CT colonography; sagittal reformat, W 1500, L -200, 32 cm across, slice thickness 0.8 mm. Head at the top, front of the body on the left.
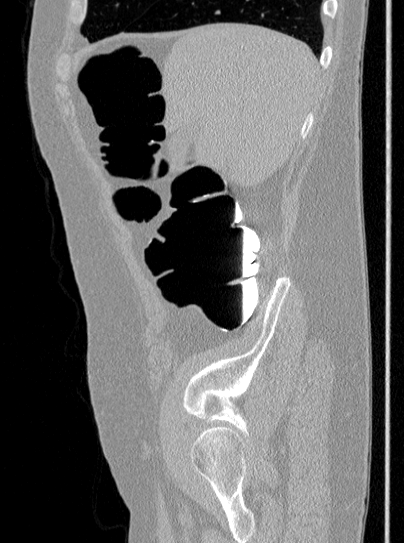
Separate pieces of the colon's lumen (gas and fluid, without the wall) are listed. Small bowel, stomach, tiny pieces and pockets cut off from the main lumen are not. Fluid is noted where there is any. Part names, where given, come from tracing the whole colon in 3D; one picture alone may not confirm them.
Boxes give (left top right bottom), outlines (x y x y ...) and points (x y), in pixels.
Patient supine (face up): fluid settles along the posterior wall.
The plane lies 11 cm right of the midline. Colon lumen: 3 pieces.
Transverse colon near the hepatic flexure at (78 46 164 178): 5.0 cm wide. Stretch from the ascending colon to the cecum at outline (198 166 217 174 223 189 187 201 232 198 241 218 237 225 230 221 228 226 249 228 260 240 254 278 257 300 251 317 231 329 216 324 196 303 180 306 168 300 157 282 174 269 154 275 145 259 145 249 153 239 162 244 166 241 158 229 178 209 170 204 172 182): 6.4 cm wide, about 20% fluid, tagged bright, near 1620 HU, up to 23 mm deep, fluid at (230 203 241 225) and (232 227 260 324). Transverse colon near the hepatic flexure at (158 160 167 176): 0.6 cm wide.